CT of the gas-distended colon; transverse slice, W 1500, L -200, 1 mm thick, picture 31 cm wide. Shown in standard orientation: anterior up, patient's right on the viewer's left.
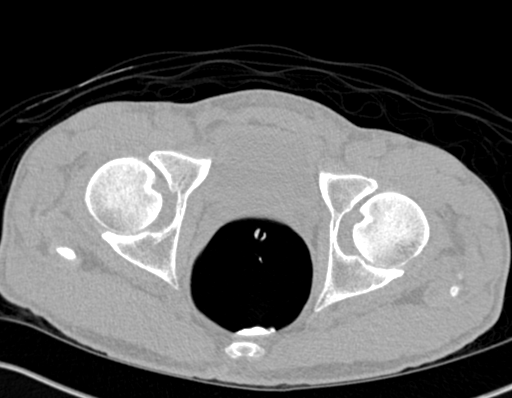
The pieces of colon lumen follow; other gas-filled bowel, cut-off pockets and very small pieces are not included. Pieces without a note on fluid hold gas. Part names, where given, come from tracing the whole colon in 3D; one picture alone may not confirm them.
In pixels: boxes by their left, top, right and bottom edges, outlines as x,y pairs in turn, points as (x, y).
Patient supine (face up): fluid settles along the back wall.
The slice lies about 14 cm below the iliac crests. The open lumen of the colon shows in one place.
| Part | Side | Place | Width | Content |
| --- | --- | --- | --- | --- |
| rectum | near the midline | (l=191, t=219, r=311, b=334) | 7.0 cm | a little fluid, tagged bright, near 1030 HU, up to 6 mm deep, fluid at (l=236, t=325, r=275, b=334) |